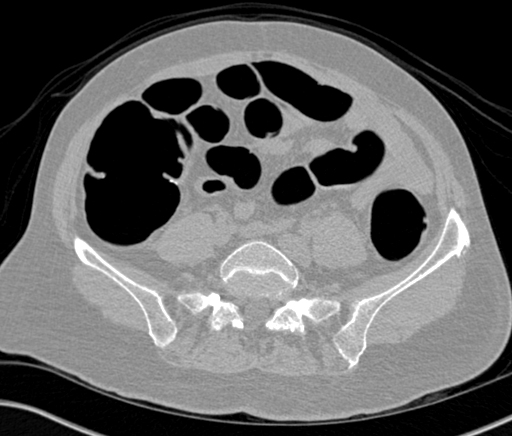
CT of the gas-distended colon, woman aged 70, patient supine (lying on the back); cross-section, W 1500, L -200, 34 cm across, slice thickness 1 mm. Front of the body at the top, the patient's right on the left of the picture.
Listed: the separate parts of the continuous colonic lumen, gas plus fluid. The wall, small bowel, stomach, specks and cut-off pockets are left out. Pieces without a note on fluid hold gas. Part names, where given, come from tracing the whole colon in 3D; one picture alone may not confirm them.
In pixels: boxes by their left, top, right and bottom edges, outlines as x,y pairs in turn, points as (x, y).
Height: about 2 cm below the iliac crests. 4 separate pieces of colon lumen.
Cecum near the ascending colon, on the patient's right, at (l=84, t=101, r=191, b=244): 4.8 cm wide. Sigmoid colon, near the midline, at (l=272, t=167, r=314, b=203): 2.2 cm wide. Sigmoid colon, on the patient's left, at outline (365,131,372,132,383,146,381,159,375,168,353,182,327,185,320,183,310,167,314,159,335,149,355,153,358,146,353,141): 2.2 cm wide. Junction of the sigmoid and descending colon, on the patient's left, at (l=371, t=190, r=425, b=259): 3.3 cm wide.